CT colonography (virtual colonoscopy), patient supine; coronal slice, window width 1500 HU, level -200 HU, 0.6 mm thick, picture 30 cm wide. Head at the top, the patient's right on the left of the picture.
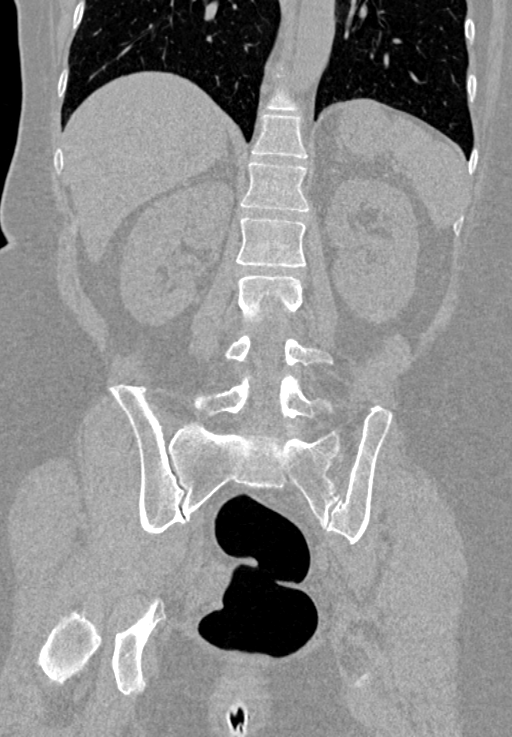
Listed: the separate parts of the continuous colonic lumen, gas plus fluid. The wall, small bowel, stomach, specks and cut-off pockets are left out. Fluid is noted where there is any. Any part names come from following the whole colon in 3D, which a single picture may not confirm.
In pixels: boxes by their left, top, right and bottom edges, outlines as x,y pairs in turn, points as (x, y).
The open lumen of the colon shows in one place.
1. Rectum near the sigmoid colon, near the midline: outline (240,495,290,521,303,536,308,550,308,567,299,582,274,580,278,586,303,592,316,611,314,631,303,645,288,654,247,650,231,654,230,647,214,645,199,631,204,617,224,608,224,595,235,570,241,565,259,567,256,558,249,554,227,553,216,535,220,510); 4.2 cm wide; almost all gas.